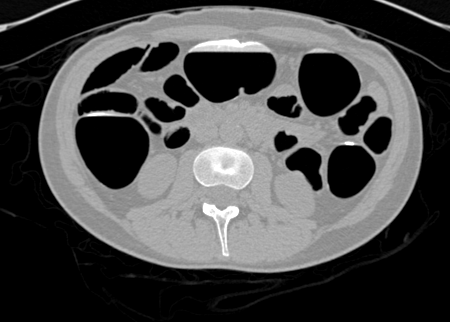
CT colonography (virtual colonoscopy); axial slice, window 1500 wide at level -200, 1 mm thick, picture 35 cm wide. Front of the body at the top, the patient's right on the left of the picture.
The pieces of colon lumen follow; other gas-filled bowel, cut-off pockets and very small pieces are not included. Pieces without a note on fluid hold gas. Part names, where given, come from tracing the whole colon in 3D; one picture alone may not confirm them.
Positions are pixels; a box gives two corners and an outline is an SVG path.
Patient prone (lying on the front): fluid settles along the front wall.
The slice lies about 7 cm above the iliac crests. Colon lumen: 4 pieces.
1. Ascending colon near the right colic (hepatic) flexure, on the patient's right: x1=76 y1=111 x2=148 y2=188; 5.0 cm wide; a little fluid, contrast-tagged, about 520 HU, up to 5 mm deep, fluid at x1=89 y1=111 x2=108 y2=116.
2. Transverse colon, near the midline: x1=184 y1=38 x2=275 y2=101; 4.5 cm wide; fluid fills about 20%, tagged bright, near 450 HU, up to 13 mm deep, fluid at x1=191 y1=38 x2=269 y2=53.
3. Transverse colon, on the patient's left: x1=299 y1=49 x2=359 y2=115; 4.5 cm wide; under 5% fluid, contrast-tagged, about 230 HU, up to 4 mm deep, fluid at x1=312 y1=49 x2=328 y2=53.
4. Descending colon, on the patient's left: x1=328 y1=146 x2=374 y2=197; 3.4 cm wide; gas-filled; some tagged residue lies along the wall.
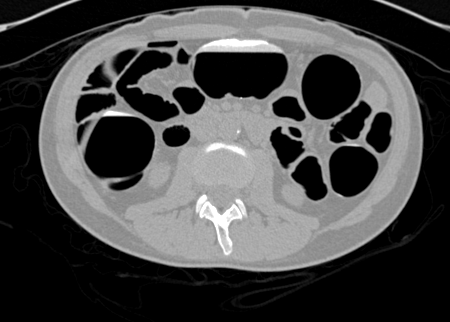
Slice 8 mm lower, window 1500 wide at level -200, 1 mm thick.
Colon lumen: 5 pieces.
1. Ascending colon, on the patient's right: x1=85 y1=111 x2=153 y2=176; 4.8 cm wide; 5% of it is fluid, contrast-tagged, about 580 HU, up to 5 mm deep, fluid at x1=103 y1=111 x2=127 y2=116.
2. Ascending colon, on the patient's right: x1=111 y1=174 x2=141 y2=189; 0.6 cm wide.
3. Transverse colon, near the midline: x1=194 y1=38 x2=286 y2=98; 4.4 cm wide; about 20% fluid, tagged bright, near 480 HU, up to 13 mm deep, fluid at x1=199 y1=38 x2=282 y2=53.
4. Transverse colon, on the patient's left: x1=302 y1=55 x2=359 y2=118; 4.4 cm wide.
5. Descending colon, on the patient's left: x1=330 y1=147 x2=377 y2=195; 3.4 cm wide.
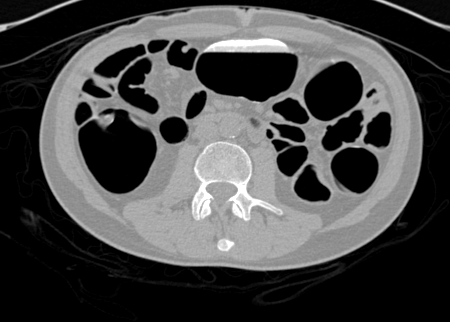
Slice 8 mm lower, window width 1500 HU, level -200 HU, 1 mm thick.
The open lumen of the colon shows in 4 places.
1. Ascending colon, on the patient's right: x1=79 y1=109 x2=155 y2=192; 4.8 cm wide.
2. Transverse colon, near the midline: x1=196 y1=38 x2=296 y2=101; 4.7 cm wide; 20% of it is fluid, contrast-tagged, about 560 HU, up to 13 mm deep, fluid at x1=203 y1=38 x2=291 y2=53.
3. Transverse colon, on the patient's left: x1=305 y1=62 x2=361 y2=120; 3.6 cm wide.
4. Descending colon, on the patient's left: x1=331 y1=148 x2=377 y2=192; 3.2 cm wide.